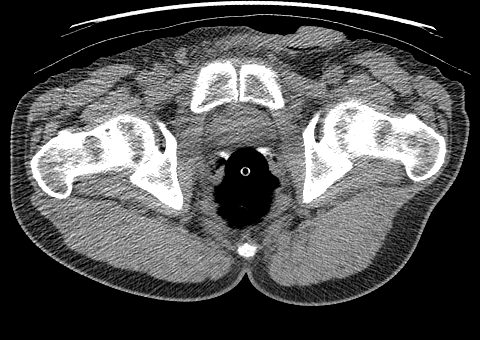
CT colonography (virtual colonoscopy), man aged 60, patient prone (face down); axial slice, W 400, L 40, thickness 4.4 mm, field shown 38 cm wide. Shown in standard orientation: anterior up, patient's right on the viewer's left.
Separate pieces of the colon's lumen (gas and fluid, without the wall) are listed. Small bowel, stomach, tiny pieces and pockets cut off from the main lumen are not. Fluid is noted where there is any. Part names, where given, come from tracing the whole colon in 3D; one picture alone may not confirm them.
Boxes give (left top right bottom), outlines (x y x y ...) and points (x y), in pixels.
Height: about 16 cm below the top of the iliac crests. Colon lumen: one piece.
Rectum, near the midline, at (223 149 267 200): 3.0 cm wide, gas, with bright residue at its wall.